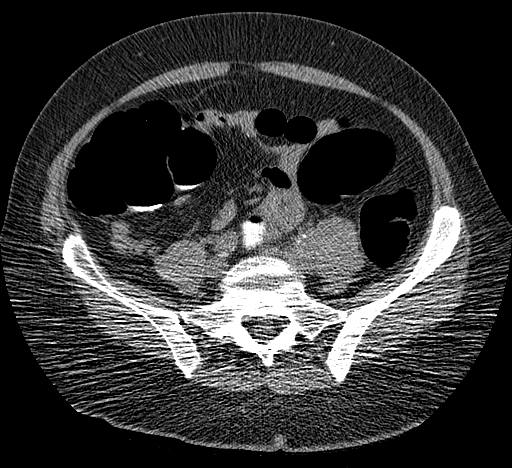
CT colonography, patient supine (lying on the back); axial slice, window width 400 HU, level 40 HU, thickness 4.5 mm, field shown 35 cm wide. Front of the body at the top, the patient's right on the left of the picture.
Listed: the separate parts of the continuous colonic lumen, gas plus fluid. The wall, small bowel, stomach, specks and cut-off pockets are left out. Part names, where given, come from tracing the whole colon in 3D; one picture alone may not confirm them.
Positions are pixels; a box gives two corners and an outline is an SVG path.
The slice lies about 4 cm below the top of the iliac crests. Colon lumen: 3 pieces.
1. Colon, on the patient's right: outline M158 102L172 108L178 116L180 132H197L210 142L215 155L211 172L196 186L180 188L170 164L171 153L167 151L163 163L172 191L161 206L135 209L123 196L121 211H83L69 190L73 172L87 184L77 163L82 149L110 116L120 114L124 130L130 132L128 112L136 110L146 121L143 107Z; 4.6 cm wide; a little fluid, tagged (430 HU), up to 5 mm deep, fluid at x1=178 y1=184 x2=196 y2=188 and x1=132 y1=202 x2=162 y2=209.
2. Colon, on the patient's left: x1=300 y1=131 x2=391 y2=201; 4.1 cm wide; filled with gas.
3. Colon, on the patient's left: x1=361 y1=196 x2=414 y2=263; 2.3 cm wide; gas-filled, no fluid.